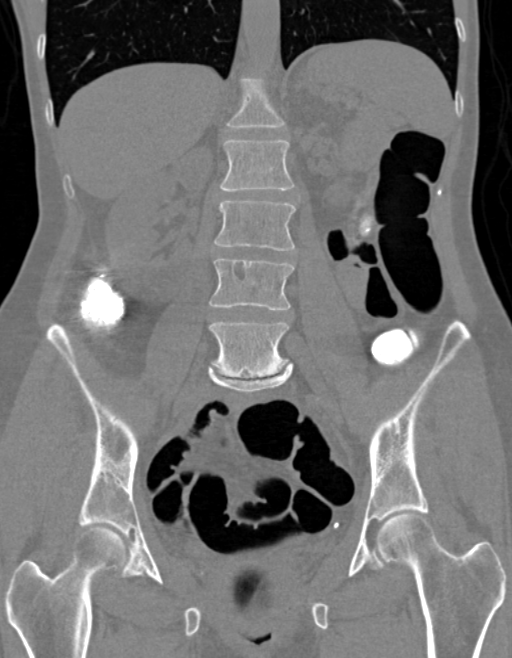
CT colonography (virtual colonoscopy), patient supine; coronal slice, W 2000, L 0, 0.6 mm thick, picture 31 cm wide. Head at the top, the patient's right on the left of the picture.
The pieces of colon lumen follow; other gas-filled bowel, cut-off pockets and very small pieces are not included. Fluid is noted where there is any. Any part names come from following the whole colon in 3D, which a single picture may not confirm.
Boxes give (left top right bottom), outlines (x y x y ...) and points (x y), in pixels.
6 separate pieces of colon lumen.
1. Colonic loop, on the patient's right: (79 274 123 330); 2.4 cm wide; fluid-filled, almost no gas, tagged bright, near 2040 HU.
2. Colonic loop, on the patient's right: outline (176 437 184 441 188 448 182 450 180 453 181 459 177 464 169 465 169 468 173 470 173 472 169 476 162 478 154 489 150 489 148 485 150 466 160 450); 1.2 cm wide.
3. Colonic loop, on the patient's right: (195 402 227 428); 0.7 cm wide.
4. Colonic loop, near the midline: outline (274 401 295 407 298 424 305 418 314 424 328 448 328 459 351 479 353 492 348 501 336 505 302 480 300 470 293 464 305 444 297 432 284 459 249 451 238 428 241 415 247 408); 3.1 cm wide.
5. Colonic loop, on the patient's left: (371 328 419 364); 2.0 cm wide; filled with fluid, contrast-tagged, about 1240 HU.
6. Colonic loop, on the patient's left: (375 131 443 310); 3.1 cm wide.